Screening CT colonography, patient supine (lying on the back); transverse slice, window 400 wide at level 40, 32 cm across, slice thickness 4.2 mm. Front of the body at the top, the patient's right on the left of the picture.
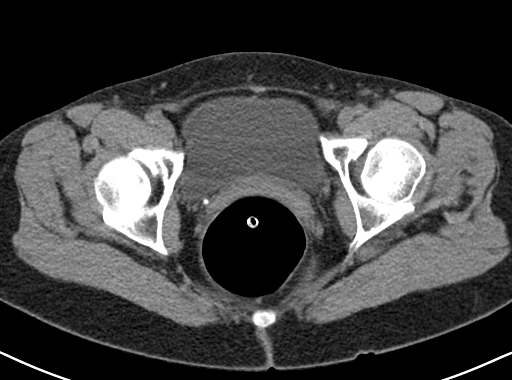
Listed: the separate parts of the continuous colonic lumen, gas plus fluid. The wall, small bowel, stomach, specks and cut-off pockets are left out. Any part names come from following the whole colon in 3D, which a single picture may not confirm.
Boxes give (left top right bottom), outlines (x y x y ...) and points (x y), in pixels.
The slice lies about 12 cm below the iliac crests. The open lumen of the colon shows in one place.
1. Rectum, near the midline: (204 201 303 294); 5.6 cm wide; no fluid.